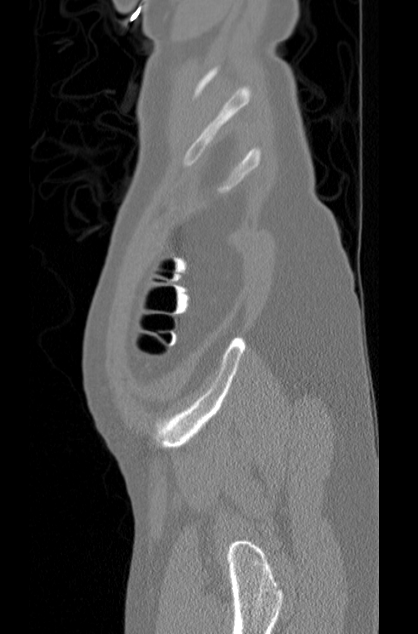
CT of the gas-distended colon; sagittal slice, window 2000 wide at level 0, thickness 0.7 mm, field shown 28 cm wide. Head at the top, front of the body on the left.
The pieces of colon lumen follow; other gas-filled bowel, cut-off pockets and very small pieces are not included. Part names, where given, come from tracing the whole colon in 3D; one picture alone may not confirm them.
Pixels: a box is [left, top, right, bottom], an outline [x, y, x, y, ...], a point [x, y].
Patient supine: fluid settles along the back wall.
The plane lies 13 cm right of the midline. 5 separate pieces of colon lumen.
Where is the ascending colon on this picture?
[139, 335, 164, 353], 1.0 cm wide, no fluid; [142, 314, 173, 331], 1.0 cm wide, filled with gas; [147, 285, 187, 312], 1.7 cm wide, 30% of it is fluid, contrast-tagged, about 1100 HU, up to 10 mm deep, fluid at [173, 285, 187, 312]; [159, 332, 176, 344], 0.7 cm wide, fluid fills about 50%, contrast-tagged, about 870 HU, up to 5 mm deep, fluid at [169, 333, 176, 343]; [162, 259, 183, 271], 0.7 cm wide, fluid fills about 55%, tagged (1030 HU), up to 7 mm deep, fluid at [174, 259, 183, 271].